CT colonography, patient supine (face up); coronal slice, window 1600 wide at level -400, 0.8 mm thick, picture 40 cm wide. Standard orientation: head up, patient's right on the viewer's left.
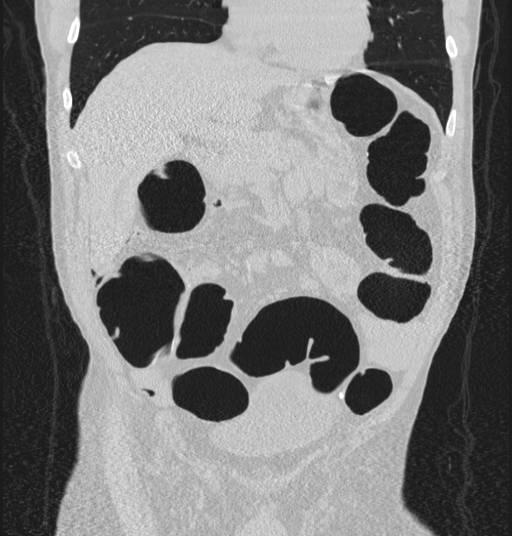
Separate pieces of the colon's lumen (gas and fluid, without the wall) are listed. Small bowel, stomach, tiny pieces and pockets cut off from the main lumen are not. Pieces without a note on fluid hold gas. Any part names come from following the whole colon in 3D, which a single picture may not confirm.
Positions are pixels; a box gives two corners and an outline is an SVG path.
The open lumen of the colon shows in 10 places.
1. Upper cecum or lowest ascending colon, on the patient's right: x1=97 y1=257 x2=183 y2=366; 5.2 cm wide.
2. Hepatic flexure, on the patient's right: x1=138 y1=161 x2=204 y2=232; 4.2 cm wide.
3. Sigmoid colon, on the patient's right: x1=173 y1=367 x2=247 y2=421; 3.9 cm wide.
4. Cecum, on the patient's right: x1=176 y1=284 x2=232 y2=358; 3.4 cm wide.
5. Sigmoid colon, on the patient's left: outline M294 297L329 303L348 320L356 336L357 365L329 392H322L313 384L311 365L330 357H309L314 342L311 336L301 361L291 364L286 359L282 368L268 374L250 375L231 358L236 344L242 341L243 333L262 308Z; 4.4 cm wide.
6. Splenic flexure, on the patient's left: x1=331 y1=74 x2=396 y2=135; 4.2 cm wide.
7. Sigmoid colon, on the patient's left: x1=345 y1=369 x2=391 y2=414; 2.7 cm wide.
8. Transverse colon, on the patient's left: x1=358 y1=273 x2=430 y2=322; 3.3 cm wide.
9. Transverse colon, on the patient's left: outline M374 204L408 214L416 227L427 235L431 260L421 274L404 272L400 266L391 265L389 263L394 260L392 256L382 258L368 245L360 214L366 206Z; 3.7 cm wide.
10. Descending colon, on the patient's left: x1=367 y1=112 x2=429 y2=205; 4.0 cm wide.